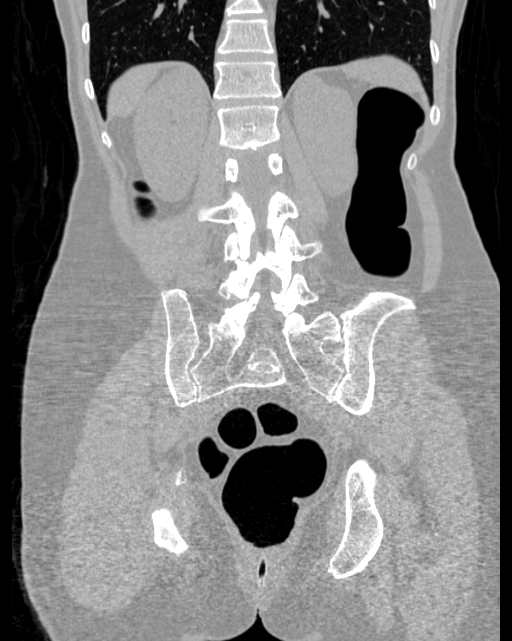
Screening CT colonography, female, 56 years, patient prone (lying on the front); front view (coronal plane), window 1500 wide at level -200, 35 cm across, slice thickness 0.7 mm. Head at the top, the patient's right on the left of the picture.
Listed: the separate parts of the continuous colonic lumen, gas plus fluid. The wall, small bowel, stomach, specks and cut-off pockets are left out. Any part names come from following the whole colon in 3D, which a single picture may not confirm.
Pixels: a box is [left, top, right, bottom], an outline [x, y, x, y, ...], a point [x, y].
The open lumen of the colon shows in 5 places.
1. Ascending colon near the right colic (hepatic) flexure, on the patient's right: [138, 198, 151, 214]; 0.6 cm wide; gas only.
2. Sigmoid colon, near the midline: [218, 408, 255, 448]; 2.4 cm wide; gas only.
3. Rectum, near the midline: [222, 439, 325, 547]; 4.6 cm wide; gas only.
4. Sigmoid colon, near the midline: [258, 404, 296, 435]; 1.8 cm wide; filled with gas.
5. Descending colon running into the left colic (splenic) flexure, on the patient's left: [346, 87, 423, 275]; 4.0 cm wide; gas only.